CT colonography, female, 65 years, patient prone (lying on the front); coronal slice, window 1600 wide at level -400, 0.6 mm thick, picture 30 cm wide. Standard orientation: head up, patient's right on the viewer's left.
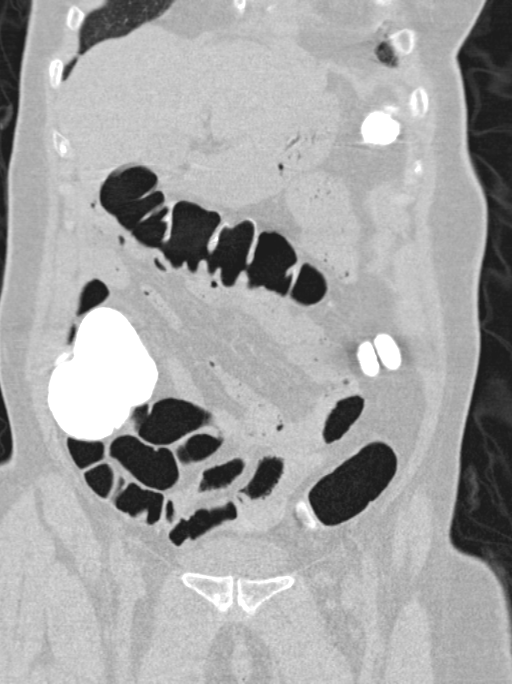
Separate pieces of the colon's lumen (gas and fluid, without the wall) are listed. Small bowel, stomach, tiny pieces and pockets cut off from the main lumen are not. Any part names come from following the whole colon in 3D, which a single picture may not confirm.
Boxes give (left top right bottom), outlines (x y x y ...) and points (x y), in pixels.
6 separate pieces of colon lumen.
1. Cecum, on the patient's right: outline (100 304 117 309 128 319 143 341 148 362 130 374 117 390 112 407 114 428 102 440 80 440 68 432 69 423 51 398 49 377 54 374 51 370 57 368 59 356 73 351 84 315); 3.9 cm wide; fluid-filled, almost no gas, tagged (910 HU).
2. Transverse colon near the hepatic flexure, on the patient's right: outline (139 167 156 179 137 198 159 191 162 201 138 222 166 209 159 220 167 220 163 244 171 238 178 202 219 217 205 244 208 254 224 225 249 220 254 231 247 266 263 232 282 236 294 253 284 272 290 277 285 293 250 284 246 269 225 284 222 268 211 272 206 258 195 269 186 260 174 265 160 247 140 241 101 201 109 176); 2.3 cm wide; gas-filled; some tagged residue lies along the wall.
3. Transverse colon, on the patient's left: (292 265 325 303); 1.7 cm wide; filled with gas.
4. Sigmoid colon, on the patient's left: outline (372 444 383 444 391 449 395 457 394 473 360 511 343 521 327 525 316 514 310 491 321 479); 2.8 cm wide; filled with gas.
5. Transverse colon, on the patient's left: (359 334 399 374); 1.7 cm wide; filled with fluid, tagged (920 HU).
6. Transverse colon near the left colic (splenic) flexure, on the patient's left: (362 105 398 144); 1.8 cm wide; filled with fluid, tagged bright, near 1730 HU.